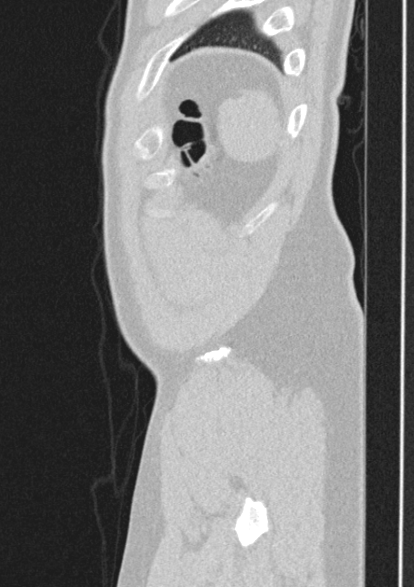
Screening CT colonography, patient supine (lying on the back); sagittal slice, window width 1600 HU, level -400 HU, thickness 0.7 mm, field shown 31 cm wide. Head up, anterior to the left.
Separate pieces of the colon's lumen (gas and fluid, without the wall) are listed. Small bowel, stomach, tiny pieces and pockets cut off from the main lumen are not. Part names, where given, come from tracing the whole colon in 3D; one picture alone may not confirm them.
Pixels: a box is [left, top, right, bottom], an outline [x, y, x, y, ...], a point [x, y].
The plane lies 14 cm left of the midline. The open lumen of the colon shows in 2 places.
| Part | Place | Width | Content |
| --- | --- | --- | --- |
| descending colon | outline [178, 121, 198, 123, 200, 125, 202, 134, 200, 139, 203, 142, 204, 151, 195, 162, 189, 153, 191, 145, 195, 142, 187, 141, 181, 145, 178, 145, 173, 140, 174, 125] | 1.6 cm | no fluid |
| descending colon near the left colic (splenic) flexure | [180, 100, 200, 116] | 1.1 cm | gas-filled, no fluid |